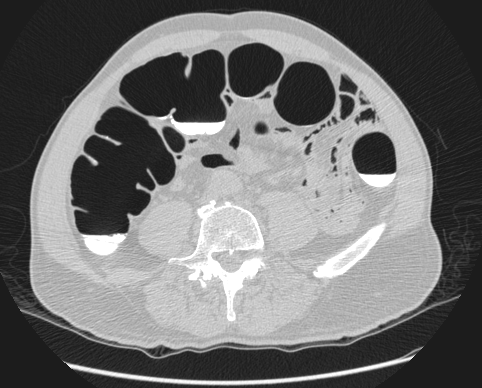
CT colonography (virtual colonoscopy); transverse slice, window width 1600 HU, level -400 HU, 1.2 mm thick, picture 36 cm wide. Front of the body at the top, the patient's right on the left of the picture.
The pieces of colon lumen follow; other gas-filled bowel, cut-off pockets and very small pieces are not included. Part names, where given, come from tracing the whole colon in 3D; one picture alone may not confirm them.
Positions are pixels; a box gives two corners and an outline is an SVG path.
The fluid lies against the back wall of the bowel, so the patient is supine (lying on the back).
The slice lies at the iliac crests. 6 separate pieces of colon lumen.
1. Ascending colon near the cecum, on the patient's right: outline M114 107L141 117L155 130L173 159L174 171L162 184L145 168L154 187L149 189L137 181L135 188L149 195L147 204L137 214L126 213L124 238L114 251L101 255L88 248L77 226L75 211H89L72 203L71 177L80 156L92 166L99 164L84 150L90 137L115 146L122 144L95 129L103 114Z; 4.1 cm wide; about 10% fluid, tagged bright, near 1140 HU, up to 18 mm deep, fluid at x1=82 y1=232 x2=125 y2=255.
2. Transverse colon, on the patient's right: x1=120 y1=50 x2=225 y2=134; 3.8 cm wide; about 10% fluid, contrast-tagged, about 1630 HU, up to 13 mm deep, fluid at x1=172 y1=117 x2=224 y2=134.
3. Upper cecum or lowest ascending colon, on the patient's right: outline M167 127L171 128L181 136L183 140V146L179 151L173 150L167 142L163 132V130Z; 1.1 cm wide; no fluid.
4. Sigmoid colon, near the midline: x1=228 y1=43 x2=283 y2=96; 3.5 cm wide; gas only.
5. Sigmoid colon, on the patient's left: x1=274 y1=62 x2=334 y2=124; 4.1 cm wide; no fluid.
6. Sigmoid-descending junction, on the patient's left: x1=353 y1=133 x2=395 y2=186; 3.0 cm wide; 20% of it is fluid, tagged bright, near 1150 HU, up to 11 mm deep, fluid at x1=360 y1=172 x2=394 y2=186.